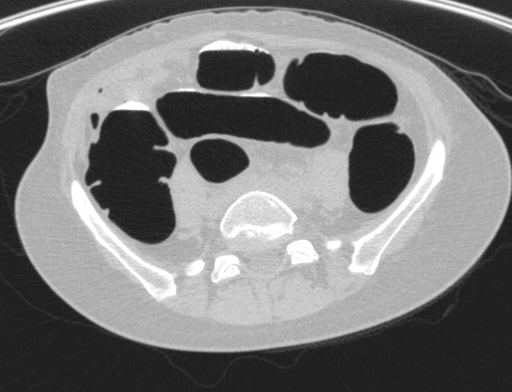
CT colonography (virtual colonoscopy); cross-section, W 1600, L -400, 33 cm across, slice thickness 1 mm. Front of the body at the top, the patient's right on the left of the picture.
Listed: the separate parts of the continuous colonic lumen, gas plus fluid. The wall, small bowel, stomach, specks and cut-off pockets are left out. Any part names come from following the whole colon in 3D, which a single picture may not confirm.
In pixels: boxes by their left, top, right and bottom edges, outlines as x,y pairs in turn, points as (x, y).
Position: prone, as the fluid layers on the front side.
Level: about 1 cm below the top of the iliac crests. Colon lumen: 6 pieces.
Cecum-ascending junction, on the patient's right, at (l=86, t=102, r=175, b=242): 3.9 cm wide, a little fluid, tagged bright, near 1050 HU, up to 6 mm deep, fluid at (l=114, t=102, r=148, b=111). Sigmoid colon, across the midline, at (l=157, t=93, r=328, b=146): 2.9 cm wide, a little fluid, tagged bright, near 400 HU, up to 3 mm deep, fluid at (l=247, t=93, r=267, b=97). Sigmoid colon, on the patient's right, at (l=191, t=139, r=247, b=181): 2.7 cm wide, gas-filled, no fluid. Transverse colon, near the midline, at (l=197, t=41, r=273, b=89): 3.1 cm wide, about 15% fluid, contrast-tagged, about 460 HU, up to 8 mm deep, fluid at (l=200, t=41, r=265, b=53). Transverse colon, on the patient's left, at (l=285, t=54, r=396, b=119): 3.7 cm wide, gas-filled, no fluid. Descending colon near the sigmoid colon, on the patient's left, at (l=349, t=124, r=413, b=211): 4.0 cm wide, no fluid.